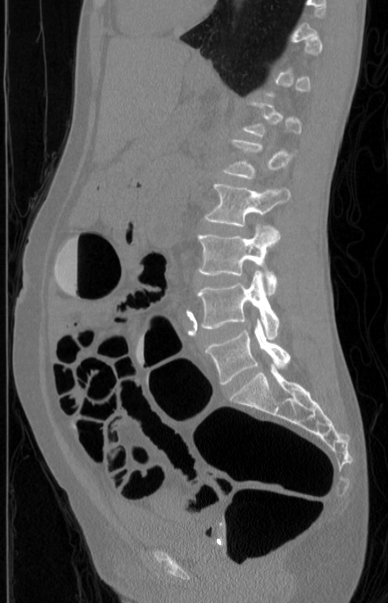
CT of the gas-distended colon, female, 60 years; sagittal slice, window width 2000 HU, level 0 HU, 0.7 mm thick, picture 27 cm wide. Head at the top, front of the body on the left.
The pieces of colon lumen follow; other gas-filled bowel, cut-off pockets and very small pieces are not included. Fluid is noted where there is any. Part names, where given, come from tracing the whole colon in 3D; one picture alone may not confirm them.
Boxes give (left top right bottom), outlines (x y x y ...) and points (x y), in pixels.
The fluid lies against the front wall of the bowel, so the patient is prone (face down).
The plane lies 1 cm left of the midline. Colon lumen: 5 pieces.
1. Colonic loop: (53 234 120 298); 4.4 cm wide; about 35% fluid, tagged bright, near 260 HU, up to 20 mm deep, fluid at (53 236 80 297).
2. Colonic loop: outline (155 317 163 317 171 325 181 346 177 352 145 366 146 362 140 363 137 359 138 340 142 332 146 333 151 329 152 321); 2.2 cm wide; fluid fills about 15%, tagged (300 HU), up to 7 mm deep, fluid at (136 332 145 362).
3. Colonic loop: (146 358 211 419); 3.6 cm wide; a trace of fluid.
4. Colonic loop: outline (222 407 277 424 318 448 332 468 327 492 314 495 258 479 237 480 208 462 195 443 194 433 210 414); 4.3 cm wide.
5. Rectum: outline (245 489 302 498 320 502 322 506 315 519 300 533 264 554 247 555 238 562 231 555 220 554 228 550 228 544 220 543 218 538 227 537 230 529 226 511 234 495); 4.2 cm wide; a little fluid, tagged (350 HU), up to 7 mm deep, fluid at (218 538 227 543).